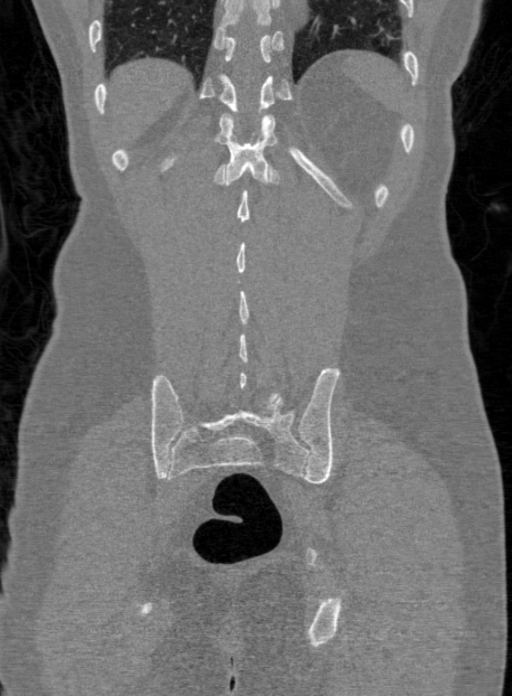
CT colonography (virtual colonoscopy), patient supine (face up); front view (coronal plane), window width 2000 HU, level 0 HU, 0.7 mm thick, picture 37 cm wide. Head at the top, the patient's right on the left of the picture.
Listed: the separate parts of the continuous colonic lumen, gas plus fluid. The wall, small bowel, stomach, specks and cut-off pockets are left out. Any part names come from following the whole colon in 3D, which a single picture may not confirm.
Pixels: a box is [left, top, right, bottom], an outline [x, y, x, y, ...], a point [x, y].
Colon lumen: one piece.
Colon, near the midline, at [194, 474, 281, 562]: 3.0 cm wide, filled with gas.